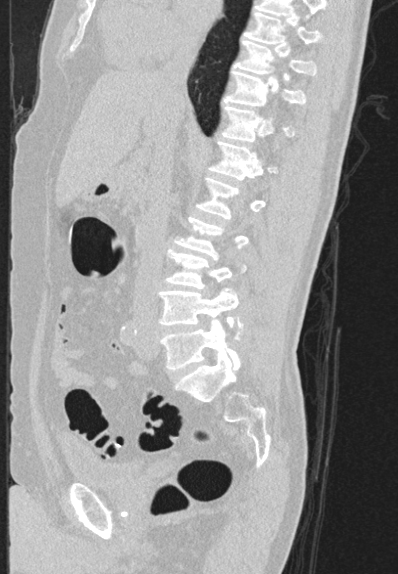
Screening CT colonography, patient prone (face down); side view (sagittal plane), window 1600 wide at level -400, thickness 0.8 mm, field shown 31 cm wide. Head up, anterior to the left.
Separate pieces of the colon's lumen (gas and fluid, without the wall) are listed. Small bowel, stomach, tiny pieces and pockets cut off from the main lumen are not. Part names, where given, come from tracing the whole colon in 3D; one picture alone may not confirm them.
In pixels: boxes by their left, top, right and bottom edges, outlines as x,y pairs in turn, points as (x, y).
The plane lies 1 cm right of the midline. Colon lumen: 5 pieces.
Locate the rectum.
(l=151, t=486, r=187, b=514), 2.0 cm wide, gas only; (l=178, t=460, r=230, b=500), 3.1 cm wide, gas only.
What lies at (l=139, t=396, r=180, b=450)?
Sigmoid colon, 1.3 cm wide, gas-filled, no fluid.
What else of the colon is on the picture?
Sigmoid colon, outline (73,390,85,391,99,407,100,415,107,423,107,426,91,439,88,439,86,432,80,433,77,428,73,430,70,428,65,400,67,395), 2.5 cm wide, gas only.
Transverse colon, (l=72, t=218, r=121, b=274), 3.1 cm wide, filled with gas.